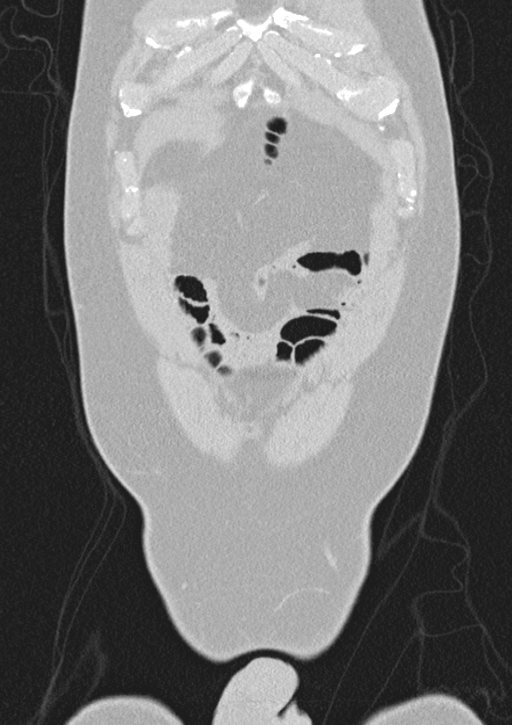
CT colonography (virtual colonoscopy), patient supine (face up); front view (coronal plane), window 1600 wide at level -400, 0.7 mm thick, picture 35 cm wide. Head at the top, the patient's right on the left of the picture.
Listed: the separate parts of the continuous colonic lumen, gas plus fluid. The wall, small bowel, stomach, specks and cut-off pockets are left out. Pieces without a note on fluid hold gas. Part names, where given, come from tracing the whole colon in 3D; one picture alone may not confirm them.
Pixels: a box is [left, top, right, bottom], an outline [x, y, x, y, ...], a point [x, y].
Colon lumen: one piece.
1. Transverse colon, near the midline: [269, 119, 284, 132]; 0.8 cm wide.